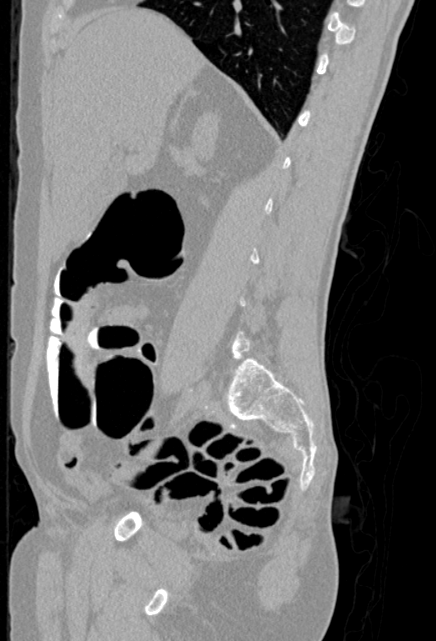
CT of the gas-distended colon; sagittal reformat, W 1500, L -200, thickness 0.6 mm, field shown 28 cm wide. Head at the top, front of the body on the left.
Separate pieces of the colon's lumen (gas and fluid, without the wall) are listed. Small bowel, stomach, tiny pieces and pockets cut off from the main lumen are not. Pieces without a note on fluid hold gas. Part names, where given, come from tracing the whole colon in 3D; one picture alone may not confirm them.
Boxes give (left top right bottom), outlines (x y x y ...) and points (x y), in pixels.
The fluid lies against the anterior wall of the bowel, so the patient is prone (face down).
The plane lies 4 cm right of the midline. 5 separate pieces of colon lumen.
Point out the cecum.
(87 326 138 348), 1.4 cm wide, about 20% fluid, tagged bright, near 710 HU, up to 9 mm deep, fluid at (87 327 100 348); (93 356 152 438), 3.7 cm wide, gas, with bright residue at its wall.
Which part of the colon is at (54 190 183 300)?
Transverse colon running into the right colic (hepatic) flexure, 4.4 cm wide, a little fluid, tagged bright, near 750 HU, up to 6 mm deep, fluid at (54 271 62 298).
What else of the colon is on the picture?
Transverse colon, (47 341 89 428), 2.3 cm wide, 30% of it is fluid, contrast-tagged, about 1040 HU, up to 10 mm deep, fluid at (47 341 62 415).
Transverse colon near the right colic (hepatic) flexure, (50 300 70 333), 1.1 cm wide, about 60% fluid, tagged bright, near 1050 HU, up to 8 mm deep, fluid at (50 300 62 333).